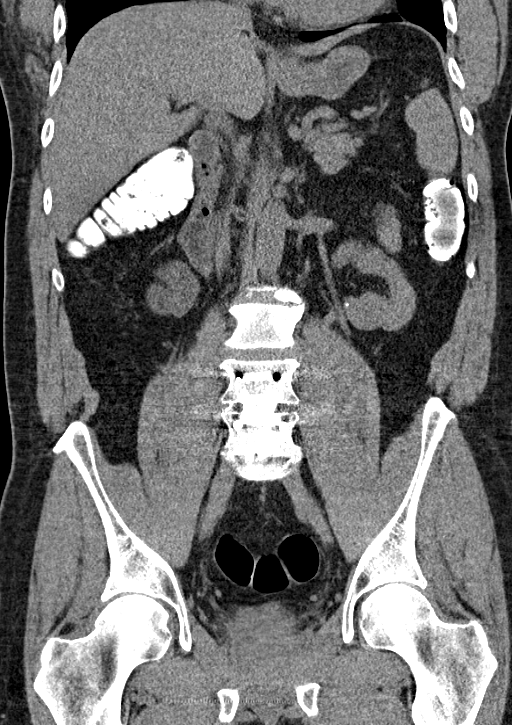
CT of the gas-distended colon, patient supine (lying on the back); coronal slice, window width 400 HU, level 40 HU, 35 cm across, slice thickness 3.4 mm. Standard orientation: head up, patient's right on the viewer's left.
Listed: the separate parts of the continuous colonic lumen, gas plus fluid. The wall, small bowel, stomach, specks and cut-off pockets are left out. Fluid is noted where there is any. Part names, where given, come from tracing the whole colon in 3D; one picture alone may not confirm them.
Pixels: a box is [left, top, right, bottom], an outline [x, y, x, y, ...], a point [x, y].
Colon lumen: 5 pieces.
Right colic (hepatic) flexure running into the ascending colon, on the patient's right, at outline [169, 148, 191, 155, 192, 194, 189, 199, 181, 198, 184, 207, 179, 211, 170, 208, 171, 214, 153, 226, 116, 236, 106, 233, 97, 245, 88, 246, 83, 254, 74, 254, 69, 244, 80, 236, 81, 223, 95, 219, 95, 211, 106, 198, 155, 155]: 3.5 cm wide, filled with fluid, contrast-tagged, about 440 HU. Sigmoid colon, near the midline, at outline [226, 538, 243, 549, 252, 561, 247, 581, 241, 582, 233, 579, 223, 569, 217, 558, 220, 544]: 1.9 cm wide. Sigmoid colon, near the midline, at [254, 558, 285, 589]: 1.8 cm wide. Rectosigmoid region at [283, 536, 317, 579]: 2.1 cm wide. Descending colon, on the patient's left, at [424, 179, 463, 260]: 2.5 cm wide, filled with fluid, tagged bright, near 580 HU.